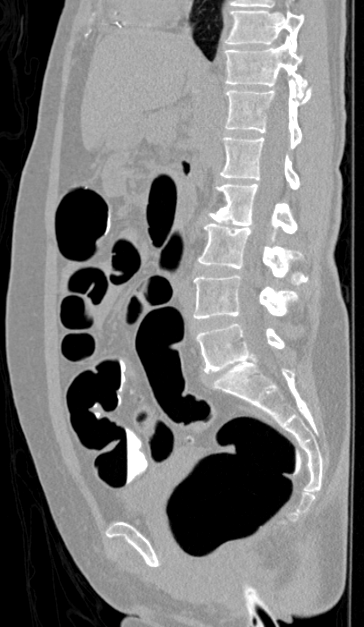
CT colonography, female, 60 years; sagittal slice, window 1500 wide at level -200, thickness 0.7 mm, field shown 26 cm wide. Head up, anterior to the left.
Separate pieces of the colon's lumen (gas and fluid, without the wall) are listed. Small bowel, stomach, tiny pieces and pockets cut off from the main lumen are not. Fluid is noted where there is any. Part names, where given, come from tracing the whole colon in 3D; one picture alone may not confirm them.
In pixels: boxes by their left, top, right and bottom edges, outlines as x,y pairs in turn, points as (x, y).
Patient supine: fluid settles along the back wall.
The plane lies in the midline. 4 separate pieces of colon lumen.
1. Transverse colon: (l=56, t=188, r=110, b=260); 3.6 cm wide; a little fluid, tagged bright, near 670 HU, up to 4 mm deep, fluid at (l=105, t=220, r=110, b=230).
2. Sigmoid colon: outline (106,361,119,365,116,405,106,411,95,402,87,409,97,420,107,418,116,426,130,430,139,440,146,461,141,473,119,487,102,479,95,460,114,449,121,440,113,439,100,449,85,446,73,428,67,403,68,390,77,376,85,371,96,374,96,366); 2.6 cm wide; fluid fills about 15%, contrast-tagged, about 780 HU, up to 16 mm deep, fluid at (l=124, t=429, r=146, b=483).
3. Sigmoid colon: outline (163,307,174,308,183,325,181,339,168,346,177,351,179,358,183,379,180,395,203,400,209,407,205,419,188,423,174,421,158,402,138,354,136,337,142,321,148,313); 2.6 cm wide.
4. Rectum near the sigmoid colon: outline (238,417,253,418,282,435,299,451,299,472,281,473,291,483,289,496,255,531,226,540,203,555,191,555,175,538,167,513,168,502,202,459,237,453,234,443,221,445,217,433); 6.0 cm wide; a little fluid, tagged bright, near 480 HU, up to 6 mm deep, fluid at (l=292, t=450, r=300, b=473).